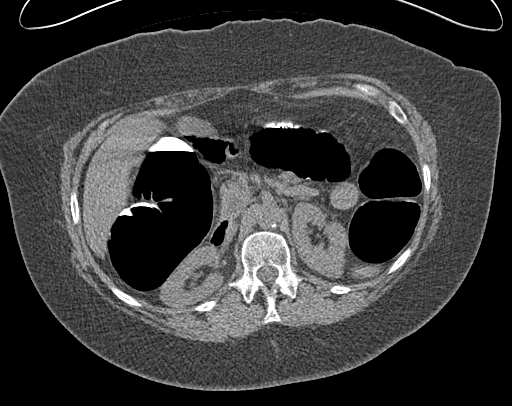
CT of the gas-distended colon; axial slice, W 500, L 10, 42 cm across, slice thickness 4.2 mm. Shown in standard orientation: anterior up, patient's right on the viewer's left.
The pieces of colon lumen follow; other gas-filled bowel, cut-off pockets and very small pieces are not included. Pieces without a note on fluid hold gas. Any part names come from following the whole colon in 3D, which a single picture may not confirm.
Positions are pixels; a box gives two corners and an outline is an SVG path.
The fluid lies against the anterior wall of the bowel, so the patient is prone.
Level: about 12 cm above the iliac crests. Colon lumen: 5 pieces.
1. Colon, on the patient's right: outline M169 137L185 143L196 158L194 163L207 175L210 222L199 242L160 283L139 289L123 279L113 263L109 245L113 227L124 210L128 209L133 218L136 215L132 206L145 203L152 211L163 214L159 204L174 201L172 196L154 199L152 188L147 197L142 187L138 194L135 191L151 149Z; 5.5 cm wide; about 5% fluid, tagged bright, near 1080 HU, up to 14 mm deep, fluid at x1=151 y1=137 x2=191 y2=153 and x1=120 y1=209 x2=131 y2=216.
2. Colon, on the patient's left: x1=253 y1=123 x2=348 y2=180; 3.6 cm wide; fluid fills about 5%, tagged (250 HU), up to 7 mm deep, fluid at x1=267 y1=123 x2=299 y2=130.
3. Colon, on the patient's left: x1=349 y1=203 x2=419 y2=261; 4.6 cm wide.
4. Colon, on the patient's left: x1=359 y1=162 x2=420 y2=197; 2.8 cm wide.
5. Colon, on the patient's left: x1=376 y1=150 x2=405 y2=160; 0.7 cm wide.